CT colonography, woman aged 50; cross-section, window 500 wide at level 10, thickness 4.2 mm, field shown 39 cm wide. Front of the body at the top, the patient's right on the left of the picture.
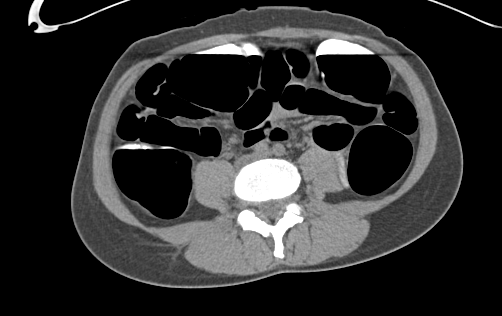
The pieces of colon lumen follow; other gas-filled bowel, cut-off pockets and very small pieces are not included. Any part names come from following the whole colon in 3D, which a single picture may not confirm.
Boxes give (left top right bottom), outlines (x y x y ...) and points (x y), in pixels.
Patient prone (face down): fluid settles along the front wall.
Level: about 1 cm above the iliac crests. Colon lumen: 4 pieces.
Cecum near the ascending colon, on the patient's right, at (113 146 189 217): 4.1 cm wide, a little fluid, tagged bright, near 390 HU, up to 4 mm deep, fluid at (119 146 148 150). Transverse colon, on the patient's right, at (168 44 260 110): 4.6 cm wide, fluid fills about 15%, tagged (460 HU), up to 11 mm deep, fluid at (194 44 260 57). Transverse colon, on the patient's left, at (316 39 389 101): 3.9 cm wide, 20% of it is fluid, tagged (490 HU), up to 14 mm deep, fluid at (316 39 374 56). Descending colon, on the patient's left, at (348 126 411 193): 4.4 cm wide, gas-filled, no fluid.